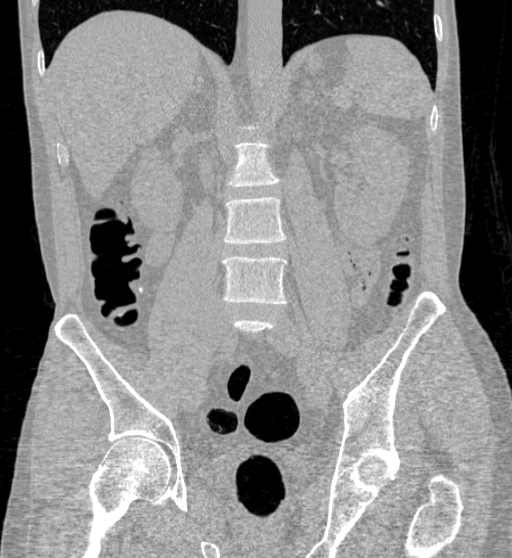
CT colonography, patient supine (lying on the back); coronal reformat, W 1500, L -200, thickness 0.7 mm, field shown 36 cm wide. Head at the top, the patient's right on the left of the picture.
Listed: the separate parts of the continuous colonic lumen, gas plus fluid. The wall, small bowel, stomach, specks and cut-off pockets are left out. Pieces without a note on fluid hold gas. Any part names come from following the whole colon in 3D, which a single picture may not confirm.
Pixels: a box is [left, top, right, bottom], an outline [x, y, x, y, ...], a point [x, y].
Colon lumen: 5 pieces.
1. Ascending colon near the cecum, on the patient's right: outline [105, 208, 113, 211, 114, 220, 124, 224, 130, 221, 133, 232, 127, 232, 123, 238, 130, 248, 138, 245, 134, 252, 122, 255, 120, 261, 127, 263, 140, 260, 134, 269, 138, 277, 127, 281, 134, 301, 117, 305, 106, 316, 102, 313, 106, 301, 95, 294, 96, 278, 92, 263, 98, 255, 93, 252, 90, 240, 93, 225, 112, 219, 95, 218, 97, 212]; 2.4 cm wide.
2. Cecum-ascending junction, on the patient's right: [115, 310, 136, 325]; 0.8 cm wide.
3. Rectum, near the midline: [237, 456, 284, 515]; 3.1 cm wide.
4. Upper rectum or lowest sigmoid colon, near the midline: [245, 393, 298, 441]; 3.3 cm wide.
5. Descending colon near the sigmoid colon, on the patient's left: outline [398, 265, 407, 265, 409, 268, 409, 275, 405, 278, 407, 286, 399, 293, 399, 302, 394, 305, 389, 304, 388, 302, 390, 294, 394, 291, 391, 285, 394, 280, 398, 279, 395, 276, 393, 268, 394, 266]; 1.0 cm wide.